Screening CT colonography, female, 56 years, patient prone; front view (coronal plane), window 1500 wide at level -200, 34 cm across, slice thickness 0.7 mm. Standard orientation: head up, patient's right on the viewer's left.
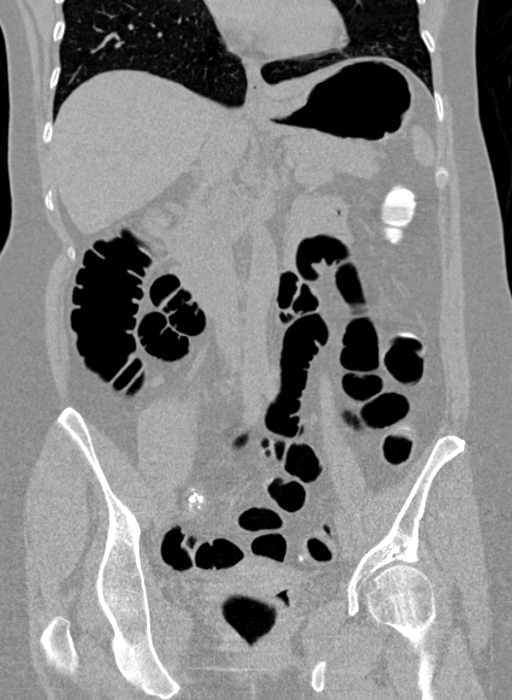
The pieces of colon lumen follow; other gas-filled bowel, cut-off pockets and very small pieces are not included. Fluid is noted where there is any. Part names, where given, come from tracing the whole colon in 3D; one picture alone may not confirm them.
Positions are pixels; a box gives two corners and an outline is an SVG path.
7 separate pieces of colon lumen.
Hepatic flexure running into the ascending colon, on the patient's right, at outline M123 231L133 237L149 262L142 266L143 275L126 270L141 282L135 284L141 297L130 299L137 305L131 316L134 326L124 330L133 337L135 347L107 381L86 364L79 351L71 317L81 305L74 303L73 293L75 287H84L76 278L86 268L85 253L91 251L104 259L95 243L122 239Z: 3.5 cm wide. Ascending colon, on the patient's right, at outline M135 359L140 361L139 368L123 387L116 388L114 386L115 381Z: 0.7 cm wide. Rectum, near the midline, at x1=224 y1=598 x2=273 y2=642: 2.3 cm wide. Sigmoid colon, on the patient's left, at x1=308 y1=539 x2=330 y2=559: 1.0 cm wide. Splenic flexure, on the patient's left, at x1=382 y1=186 x2=414 y2=241: 2.0 cm wide, filled with fluid, tagged (530 HU). Junction of the sigmoid and descending colon, on the patient's left, at x1=384 y1=436 x2=410 y2=463: 1.6 cm wide. Transverse colon, on the patient's left, at x1=385 y1=333 x2=422 y2=382: 2.0 cm wide, 10% of it is fluid, tagged bright, near 370 HU, fluid at x1=398 y1=333 x2=418 y2=340.